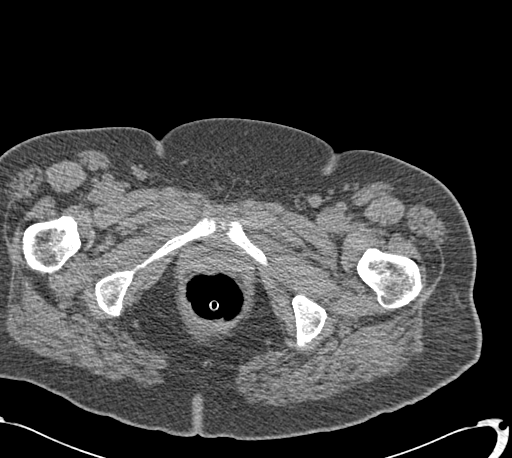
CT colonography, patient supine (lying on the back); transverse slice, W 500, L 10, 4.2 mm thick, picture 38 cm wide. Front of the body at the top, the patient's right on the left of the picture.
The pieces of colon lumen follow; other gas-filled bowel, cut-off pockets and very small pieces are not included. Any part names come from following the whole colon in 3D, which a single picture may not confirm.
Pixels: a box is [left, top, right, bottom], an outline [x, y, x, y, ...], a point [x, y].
The slice lies about 18 cm below the top of the iliac crests. Colon lumen: one piece.
Rectum at [188, 276, 241, 318]: 2.8 cm wide, gas-filled, no fluid.